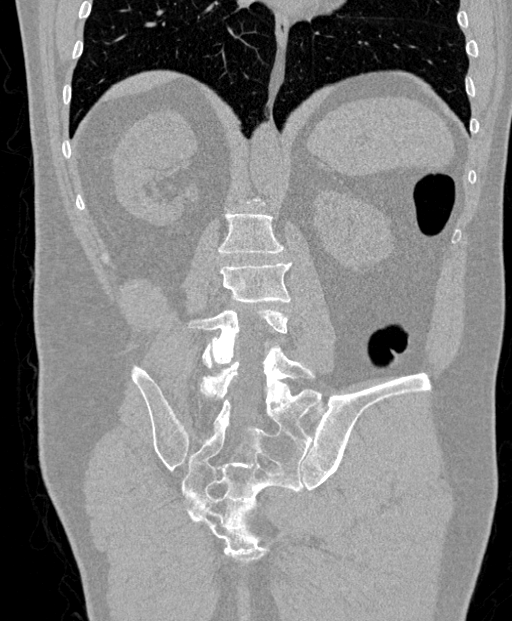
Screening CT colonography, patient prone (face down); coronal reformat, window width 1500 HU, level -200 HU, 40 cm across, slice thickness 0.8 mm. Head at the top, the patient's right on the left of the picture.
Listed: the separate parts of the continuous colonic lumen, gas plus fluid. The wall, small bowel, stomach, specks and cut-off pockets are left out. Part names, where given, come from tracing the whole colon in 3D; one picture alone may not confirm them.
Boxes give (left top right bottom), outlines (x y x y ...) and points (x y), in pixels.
2 separate pieces of colon lumen.
1. Descending colon, on the patient's left: (368 326 406 365); 1.7 cm wide; gas only.
2. Descending colon, on the patient's left: (414 174 454 235); 3.1 cm wide; filled with gas.